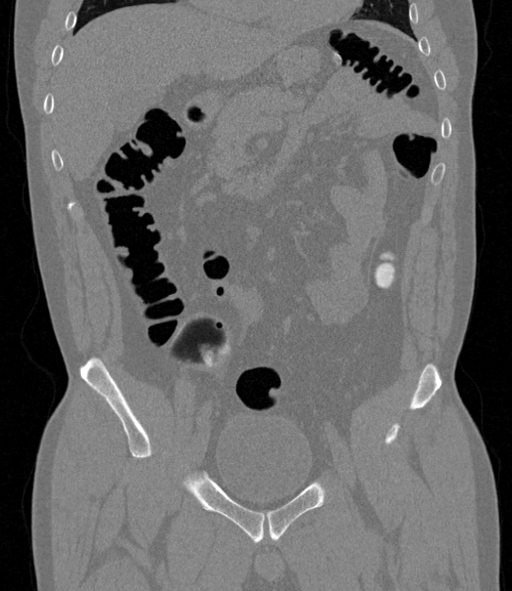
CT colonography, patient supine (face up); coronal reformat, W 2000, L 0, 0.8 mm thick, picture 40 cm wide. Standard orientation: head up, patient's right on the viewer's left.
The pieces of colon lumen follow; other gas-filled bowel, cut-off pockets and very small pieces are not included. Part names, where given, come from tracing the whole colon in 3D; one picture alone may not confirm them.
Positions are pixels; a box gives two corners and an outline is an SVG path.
11 separate pieces of colon lumen.
| Part | Side | Place | Width | Content |
| --- | --- | --- | --- | --- |
| ascending colon | on the patient's right | x1=97 y1=180 x2=113 y2=192 | 0.9 cm | gas only |
| right colic (hepatic) flexure running into the ascending colon | on the patient's right | outline M154 109L164 112L180 128L175 135L184 139L182 151L174 158L167 155L158 162V170H150V180L141 173L139 177L143 182L142 186L136 188L128 185L127 188L121 180L107 174L106 164L114 153L123 160L128 158L121 149L126 143L134 151L140 150L148 158L152 156V147L136 135L138 128L148 121L146 114Z | 2.5 cm | gas-filled, no fluid |
| ascending colon near the cecum | on the patient's right | outline M131 195L143 201L141 206H133L131 210L138 212L139 217L148 213L153 222L145 227L152 233L156 230L159 236L152 249L157 253L154 261L161 263L163 270L152 280L166 279L175 288L174 292L153 302H145L136 292L137 286L132 282L133 269L124 261L130 254L129 248L115 246L113 226L109 223L110 216L106 210L105 199Z | 2.6 cm | gas only |
| cecum near the ascending colon | on the patient's right | x1=146 y1=299 x2=182 y2=318 | 1.1 cm | gas only |
| cecum near the ascending colon | on the patient's right | x1=149 y1=321 x2=176 y2=344 | 1.5 cm | no fluid |
| cecum | on the patient's right | x1=172 y1=315 x2=230 y2=366 | 3.5 cm | both gas and fluid |
| rectosigmoid region | near the midline | x1=236 y1=368 x2=280 y2=409 | 2.4 cm | filled with gas |
| descending colon running into the splenic flexure | on the patient's left | outline M338 32L340 33L339 41L345 39L349 34H354L361 41L368 42L369 49L376 47L377 52L372 57L373 63L384 55L386 62L392 61L388 72L391 73L397 66L401 67L397 77L408 74L411 78L410 82L398 91L391 93H388L387 87L378 91L377 87L381 83V79L371 84L370 77L363 78L368 71L366 67L357 72L354 70L359 65V60L355 59L350 65L351 60L347 58L343 64L340 52L330 43L331 35Z | 1.7 cm | no fluid |
| descending colon | on the patient's left | x1=375 y1=262 x2=394 y2=288 | 1.5 cm | fluid-filled, almost no gas, tagged (580 HU) |
| descending colon | on the patient's left | x1=393 y1=135 x2=435 y2=177 | 2.3 cm | filled with gas |
| descending colon near the splenic flexure | on the patient's left | x1=407 y1=85 x2=418 y2=96 | 0.7 cm | gas only |